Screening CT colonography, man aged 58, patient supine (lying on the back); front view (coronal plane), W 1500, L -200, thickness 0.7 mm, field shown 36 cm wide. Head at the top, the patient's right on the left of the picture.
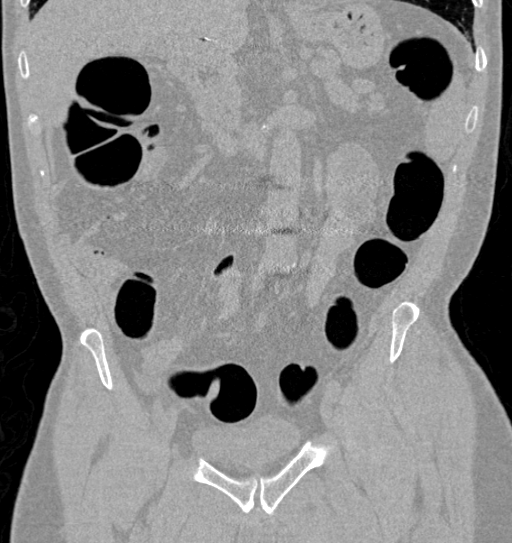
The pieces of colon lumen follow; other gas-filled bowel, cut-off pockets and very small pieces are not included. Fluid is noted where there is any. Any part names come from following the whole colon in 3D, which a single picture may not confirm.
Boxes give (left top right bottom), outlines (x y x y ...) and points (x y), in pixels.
Colon lumen: 10 pieces.
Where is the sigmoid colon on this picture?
On the patient's right, (115 279 154 337), 2.7 cm wide; near the midline, outline (225 365 241 367 255 387 252 410 236 421 221 420 211 410 211 403 220 392 221 379 218 376 210 381 204 395 179 395 171 383 172 378 184 372 203 374), 2.6 cm wide; on the patient's left, (280 363 316 401), 2.0 cm wide.
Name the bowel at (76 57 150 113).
Hepatic flexure, 4.0 cm wide.
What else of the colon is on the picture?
Cecum-ascending junction, on the patient's right, outline (74 103 77 103 81 109 101 112 107 116 130 122 128 125 121 126 98 119 87 113 86 116 98 127 116 131 98 143 72 153 68 143 68 132 64 127 68 122 70 108), 2.1 cm wide.
Cecum, on the patient's right, (76 135 141 185), 2.9 cm wide.
Junction of the sigmoid and descending colon, on the patient's left, (326 297 356 347), 2.2 cm wide.
Descending colon, on the patient's left, (355 239 406 287), 3.2 cm wide.
Descending colon, on the patient's left, (387 153 443 240), 3.4 cm wide.
Descending colon running into the left colic (splenic) flexure, on the patient's left, (390 38 451 99), 3.3 cm wide.